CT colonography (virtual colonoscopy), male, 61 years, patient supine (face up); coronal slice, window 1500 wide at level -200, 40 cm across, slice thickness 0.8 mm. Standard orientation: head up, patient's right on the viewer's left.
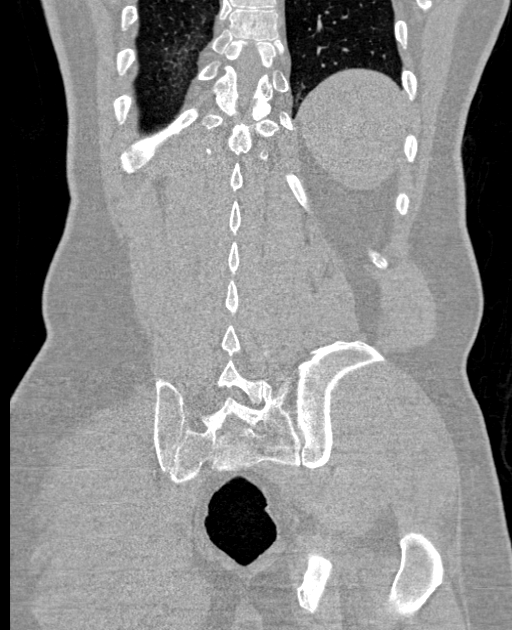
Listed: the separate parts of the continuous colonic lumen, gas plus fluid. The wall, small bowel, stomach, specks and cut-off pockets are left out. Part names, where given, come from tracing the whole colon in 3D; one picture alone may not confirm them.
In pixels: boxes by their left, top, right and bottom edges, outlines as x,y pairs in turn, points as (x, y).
The open lumen of the colon shows in one place.
1. Rectum, near the midline: (l=205, t=477, r=275, b=564); 4.6 cm wide; filled with gas.